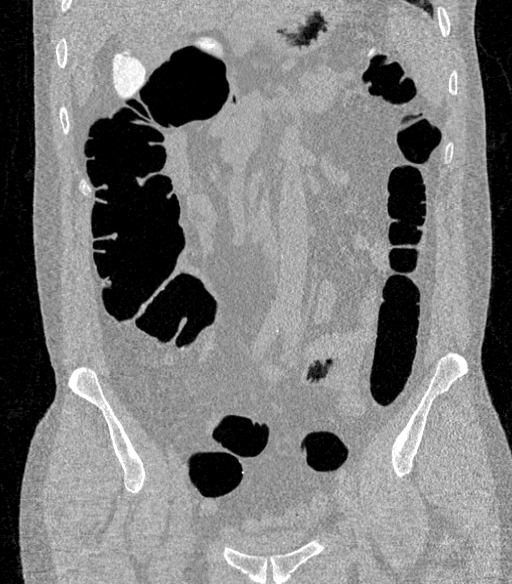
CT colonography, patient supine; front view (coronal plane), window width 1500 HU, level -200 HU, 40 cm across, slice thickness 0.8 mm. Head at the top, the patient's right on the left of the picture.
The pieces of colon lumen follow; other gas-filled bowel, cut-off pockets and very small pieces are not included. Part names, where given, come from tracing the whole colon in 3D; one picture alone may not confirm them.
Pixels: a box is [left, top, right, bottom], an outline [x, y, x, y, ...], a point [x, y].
Colon lumen: 13 pieces.
| Part | Side | Place | Width | Content |
| --- | --- | --- | --- | --- |
| loop of colon | on the patient's right | [85, 108, 184, 320] | 5.0 cm | gas only |
| loop of colon | on the patient's right | [112, 52, 145, 98] | 2.2 cm | fluid-filled, almost no gas, contrast-tagged, about 490 HU |
| loop of colon | on the patient's right | [127, 99, 148, 117] | 0.6 cm | no fluid |
| loop of colon | on the patient's right | outline [181, 274, 199, 280, 215, 301, 215, 308, 211, 323, 202, 327, 191, 341, 178, 346, 176, 341, 188, 321, 186, 316, 180, 318, 176, 331, 165, 341, 138, 327, 136, 320, 145, 313, 155, 297] | 3.2 cm | filled with gas |
| loop of colon | on the patient's right | [140, 46, 228, 126] | 5.3 cm | gas, with bright residue at its wall |
| loop of colon | on the patient's right | [189, 453, 242, 496] | 3.4 cm | gas only |
| loop of colon | near the midline | [213, 416, 267, 456] | 2.7 cm | gas-filled, no fluid |
| loop of colon | on the patient's left | [302, 432, 347, 470] | 2.8 cm | gas-filled, no fluid |
| loop of colon | on the patient's left | outline [376, 55, 385, 56, 380, 64, 383, 66, 390, 65, 393, 62, 398, 64, 403, 72, 398, 80, 399, 84, 405, 79, 412, 81, 415, 93, 411, 98, 406, 101, 392, 102, 381, 94, 372, 94, 369, 91, 372, 82, 370, 80, 365, 81, 363, 75, 369, 68, 371, 59] | 2.1 cm | gas only |
| loop of colon | on the patient's left | [371, 275, 419, 405] | 3.1 cm | gas only |
| loop of colon | on the patient's left | [388, 166, 425, 244] | 2.6 cm | filled with gas |
| loop of colon | on the patient's left | [389, 249, 416, 272] | 1.8 cm | gas only |
| loop of colon | on the patient's left | outline [424, 119, 432, 129, 435, 127, 439, 131, 440, 137, 426, 160, 418, 163, 409, 160, 405, 156, 397, 138, 399, 132] | 2.6 cm | no fluid |